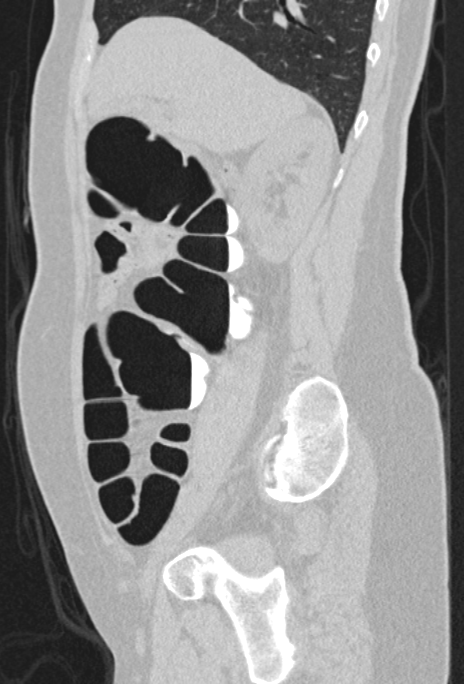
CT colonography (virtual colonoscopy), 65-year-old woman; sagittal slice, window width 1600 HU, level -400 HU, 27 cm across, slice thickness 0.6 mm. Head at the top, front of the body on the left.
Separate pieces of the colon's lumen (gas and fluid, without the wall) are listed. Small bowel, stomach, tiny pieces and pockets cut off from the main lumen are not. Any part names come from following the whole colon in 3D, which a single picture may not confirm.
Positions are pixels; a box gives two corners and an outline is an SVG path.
Patient supine (lying on the back): fluid settles along the back wall.
The plane lies 5 cm right of the midline. The open lumen of the colon shows in 6 places.
| Part | Place | Width | Content |
| --- | --- | --- | --- |
| transverse colon running into the hepatic flexure | outline M113 117L136 120L149 131L146 141L164 139L180 153L182 167H187L188 158L192 157L206 173L212 192L182 223L171 222L180 202L162 220H154L95 182L87 167L88 137L97 124Z | 4.0 cm | filled with gas |
| transverse colon | outline M91 191H95L96 193L101 195L115 210L117 213L116 215L109 217L98 215L92 209L89 202L88 197Z | 0.9 cm | no fluid |
| cecum | outline M119 311L144 319L160 332L173 336L182 350L204 360L208 367L205 391L195 406L147 409L139 402V395L127 391L119 370L122 359L112 353L107 335L110 318Z | 3.8 cm | 10% of it is fluid, contrast-tagged, about 920 HU, up to 13 mm deep, fluid at x1=187 y1=352 x2=208 y2=409 |
| cecum near the ascending colon | outline M174 259L216 274L230 285L233 298L247 300L251 307L246 310L251 317L248 331L226 332L223 346L209 351L179 325L140 308L134 292L143 281L160 277L178 294L185 293L164 273L166 263Z | 3.4 cm | fluid fills about 15%, tagged (840 HU), up to 15 mm deep, fluid at x1=227 y1=287 x2=251 y2=333 |
| ascending colon near the hepatic flexure | x1=178 y1=236 x2=243 y2=271 | 2.0 cm | about 25% fluid, tagged bright, near 760 HU, up to 11 mm deep, fluid at x1=225 y1=238 x2=243 y2=271 |
| hepatic flexure running into the ascending colon | x1=186 y1=199 x2=238 y2=232 | 1.9 cm | 25% of it is fluid, tagged bright, near 780 HU, up to 9 mm deep, fluid at x1=224 y1=203 x2=238 y2=232 |